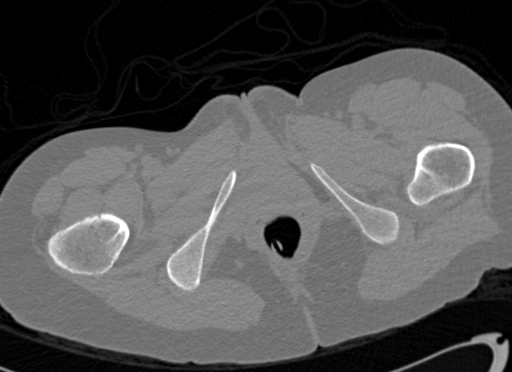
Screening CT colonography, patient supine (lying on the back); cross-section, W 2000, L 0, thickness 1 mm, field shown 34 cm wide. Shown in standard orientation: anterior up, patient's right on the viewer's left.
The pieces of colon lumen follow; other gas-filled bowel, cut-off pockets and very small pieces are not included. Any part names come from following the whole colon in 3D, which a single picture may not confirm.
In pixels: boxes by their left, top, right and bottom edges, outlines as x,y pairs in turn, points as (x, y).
The slice lies about 20 cm below the top of the iliac crests. The open lumen of the colon shows in one place.
| Part | Place | Width | Content |
| --- | --- | --- | --- |
| rectum | (l=265, t=218, r=299, b=256) | 1.9 cm | gas-filled, no fluid |
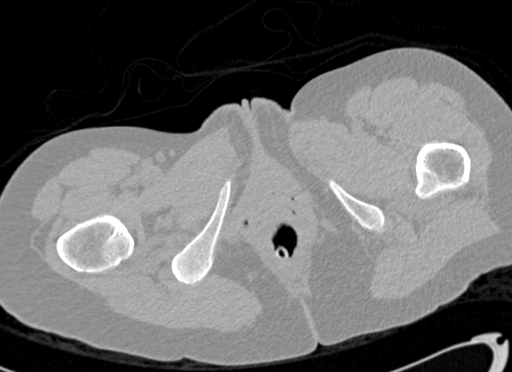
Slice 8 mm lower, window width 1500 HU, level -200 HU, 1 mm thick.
One piece of colon lumen.
| Part | Place | Width | Content |
| --- | --- | --- | --- |
| rectum | outline (282,226,291,228,295,234,295,245,290,255,285,246,278,244,276,247,273,240,278,230) | 1.2 cm | filled with gas |